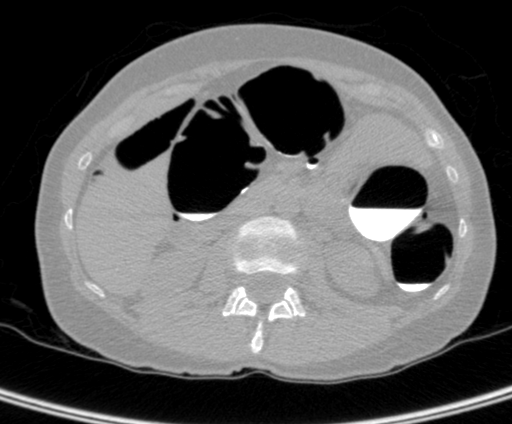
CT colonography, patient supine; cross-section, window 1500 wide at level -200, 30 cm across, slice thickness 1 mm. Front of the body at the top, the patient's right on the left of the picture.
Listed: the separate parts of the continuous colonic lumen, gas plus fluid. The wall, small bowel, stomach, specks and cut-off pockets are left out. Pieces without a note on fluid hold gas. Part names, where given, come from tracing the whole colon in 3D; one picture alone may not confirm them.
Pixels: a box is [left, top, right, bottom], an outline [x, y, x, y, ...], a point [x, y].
The slice lies about 8 cm above the iliac crests. Colon lumen: 3 pieces.
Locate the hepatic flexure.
On the patient's right, outline [221, 97, 229, 100, 239, 116, 248, 145, 262, 148, 264, 157, 258, 162, 243, 163, 245, 169, 256, 171, 255, 176, 228, 203, 208, 218, 193, 220, 180, 215, 169, 194, 172, 153, 176, 144, 187, 138, 183, 132, 200, 110, 212, 119, 224, 116, 206, 106, 208, 101, 229, 111], 4.3 cm wide, 5% of it is fluid, tagged bright, near 760 HU, up to 7 mm deep, fluid at [179, 209, 216, 220].
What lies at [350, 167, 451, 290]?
Descending colon running into the transverse colon, 3.5 cm wide, fluid fills about 30%, tagged bright, near 930 HU, up to 23 mm deep, fluid at [350, 202, 421, 241] and [398, 281, 430, 290].
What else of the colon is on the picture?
Transverse colon near the hepatic flexure, near the midline, [239, 66, 342, 155], 4.3 cm wide.